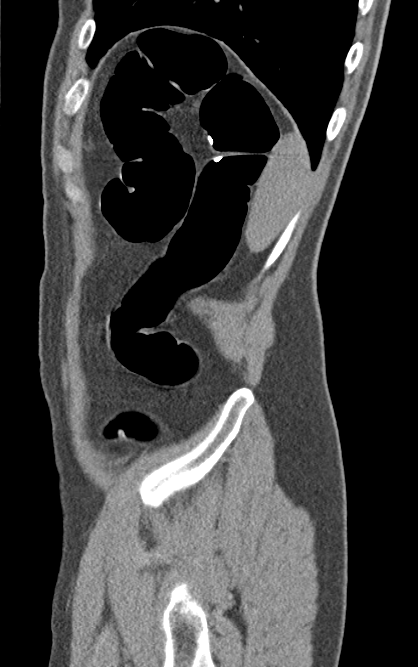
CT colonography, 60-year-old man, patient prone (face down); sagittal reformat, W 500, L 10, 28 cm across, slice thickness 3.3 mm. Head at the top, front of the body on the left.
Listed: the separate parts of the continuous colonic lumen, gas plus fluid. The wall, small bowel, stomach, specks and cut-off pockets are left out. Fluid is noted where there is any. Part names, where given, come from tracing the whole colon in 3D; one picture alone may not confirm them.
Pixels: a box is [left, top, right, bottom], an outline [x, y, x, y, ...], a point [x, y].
The plane lies 11 cm left of the midline. Colon lumen: 4 pieces.
1. Splenic flexure running into the transverse colon: outline [157, 29, 213, 41, 222, 52, 225, 69, 219, 78, 191, 93, 177, 80, 163, 76, 181, 99, 166, 101, 165, 108, 138, 108, 164, 121, 165, 133, 191, 159, 193, 180, 186, 207, 170, 229, 157, 240, 147, 236, 129, 240, 103, 212, 102, 198, 113, 180, 119, 181, 128, 194, 134, 193, 137, 188, 123, 178, 123, 168, 145, 159, 124, 159, 119, 155, 107, 134, 101, 108, 111, 80, 120, 77, 117, 68, 129, 53, 137, 53, 148, 68, 159, 72, 139, 44, 142, 34]; 3.7 cm wide.
2. Descending colon: outline [231, 157, 265, 159, 256, 178, 243, 183, 248, 197, 243, 202, 245, 212, 229, 258, 208, 280, 179, 289, 160, 321, 131, 332, 145, 337, 166, 333, 176, 346, 183, 345, 191, 351, 195, 365, 186, 378, 158, 382, 119, 359, 112, 342, 113, 321, 132, 290, 157, 262, 167, 258, 207, 166]; 3.7 cm wide; gas, with bright residue at its wall.
3. Sigmoid-descending junction: [119, 416, 146, 433]; 0.9 cm wide.
4. Descending colon: [201, 77, 277, 151]; 4.0 cm wide.